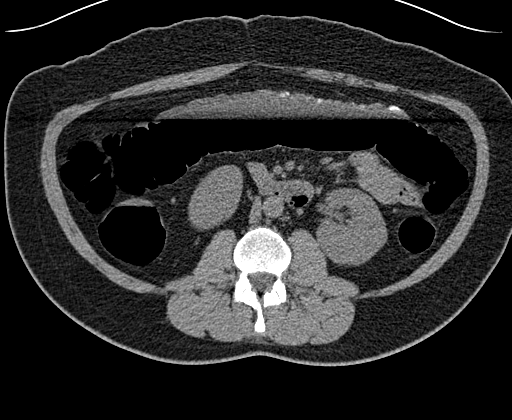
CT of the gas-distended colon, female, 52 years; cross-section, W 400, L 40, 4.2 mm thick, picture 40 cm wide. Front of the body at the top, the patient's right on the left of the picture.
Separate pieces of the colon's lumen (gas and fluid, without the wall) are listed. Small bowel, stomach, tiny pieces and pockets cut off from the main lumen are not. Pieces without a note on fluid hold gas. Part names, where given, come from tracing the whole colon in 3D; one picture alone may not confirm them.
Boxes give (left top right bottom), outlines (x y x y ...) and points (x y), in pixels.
Patient prone: fluid settles along the front wall.
The slice lies about 6 cm above the iliac crests. The open lumen of the colon shows in 5 places.
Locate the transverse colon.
Across the midline, outline (219 95 398 107 405 124 436 138 450 153 446 159 465 170 459 180 465 187 443 209 432 210 425 197 435 196 430 188 437 180 405 173 378 150 377 140 352 149 279 142 206 148 194 162 184 161 184 171 170 182 159 183 151 174 155 185 142 182 137 191 120 182 117 156 106 141 111 147 116 141 119 151 127 136 132 141 136 129 148 132 162 112), 4.2 cm wide, about 25% fluid, untagged (20 HU), up to 24 mm deep, fluid at (154 95 405 125).
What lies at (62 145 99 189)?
Cecum near the ascending colon, 2.0 cm wide.
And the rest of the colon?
Cecum-ascending junction, on the patient's right, outline (104 174 107 175 107 181 111 182 109 197 101 208 97 210 92 210 88 204 93 197 90 196 85 200 81 199 77 195 77 193), 1.6 cm wide.
Ascending colon, on the patient's right, (106 199 164 263), 4.0 cm wide, 10% of it is fluid, not tagged, about 30 HU, up to 9 mm deep, fluid at (117 199 152 209).
Descending colon, on the patient's left, (400 220 433 250), 2.4 cm wide.